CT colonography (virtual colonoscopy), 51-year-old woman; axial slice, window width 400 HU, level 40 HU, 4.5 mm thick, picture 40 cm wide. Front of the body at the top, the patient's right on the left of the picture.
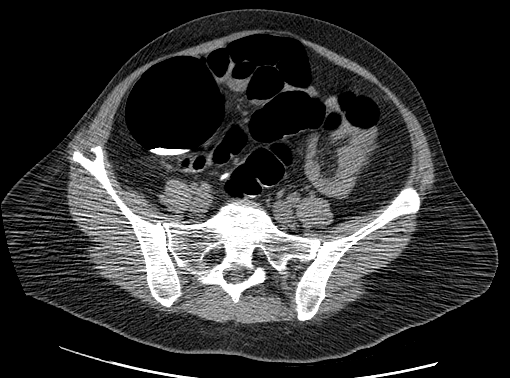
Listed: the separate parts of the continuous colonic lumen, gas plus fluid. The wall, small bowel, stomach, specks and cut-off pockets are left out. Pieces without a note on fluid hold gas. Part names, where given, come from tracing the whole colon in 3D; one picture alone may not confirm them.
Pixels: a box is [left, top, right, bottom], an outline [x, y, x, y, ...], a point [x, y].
Position: supine, as the fluid layers on the back side.
Level: about 5 cm below the top of the iliac crests. Colon lumen: 6 pieces.
| Part | Side | Place | Width | Content |
| --- | --- | --- | --- | --- |
| colon | on the patient's right | [127, 57, 222, 153] | 6.5 cm | under 5% fluid, tagged bright, near 1480 HU, up to 6 mm deep, fluid at [151, 146, 188, 153] |
| colon | near the midline | outline [260, 150, 267, 151, 281, 165, 283, 170, 280, 178, 274, 183, 267, 184, 258, 175, 250, 172, 251, 177, 260, 188, 259, 191, 248, 193, 235, 186, 241, 195, 231, 193, 228, 190, 228, 184, 235, 184, 232, 177, 235, 171, 241, 166, 246, 165, 250, 156] | 1.9 cm | gas |
| colon | near the midline | [251, 92, 310, 140] | 3.0 cm | gas |
| colon | near the midline | [275, 147, 287, 160] | 0.6 cm | gas |
| colon | on the patient's left | [311, 102, 323, 127] | 0.8 cm | gas |
| colon | on the patient's left | [349, 100, 375, 124] | 1.8 cm | gas |